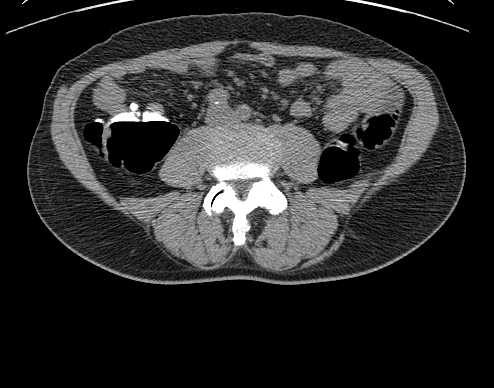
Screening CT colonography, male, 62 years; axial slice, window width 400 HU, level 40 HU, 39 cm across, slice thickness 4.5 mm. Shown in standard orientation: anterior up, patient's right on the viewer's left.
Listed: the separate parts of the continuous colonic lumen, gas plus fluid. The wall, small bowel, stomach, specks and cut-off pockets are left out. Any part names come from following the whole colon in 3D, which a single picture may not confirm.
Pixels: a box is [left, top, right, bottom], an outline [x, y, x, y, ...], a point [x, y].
Position: prone, as the fluid layers on the anterior side.
Height: at the iliac crests. 3 separate pieces of colon lumen.
1. Colon, on the patient's right: [87, 120, 101, 142]; 1.0 cm wide; no fluid.
2. Colon, on the patient's right: [108, 112, 177, 171]; 3.9 cm wide; 15% of it is fluid, tagged (740 HU), up to 10 mm deep, fluid at [111, 112, 167, 124].
3. Colon, on the patient's left: [319, 147, 357, 181]; 2.0 cm wide; filled with gas.